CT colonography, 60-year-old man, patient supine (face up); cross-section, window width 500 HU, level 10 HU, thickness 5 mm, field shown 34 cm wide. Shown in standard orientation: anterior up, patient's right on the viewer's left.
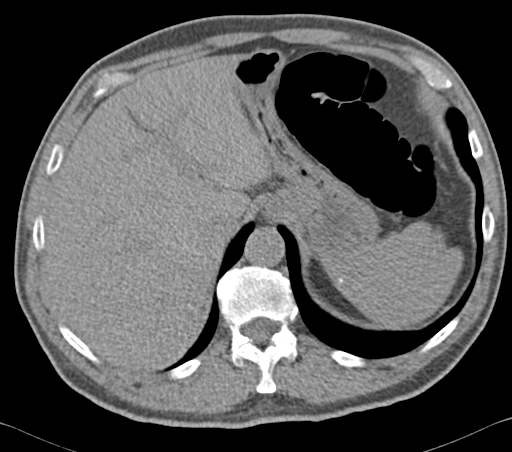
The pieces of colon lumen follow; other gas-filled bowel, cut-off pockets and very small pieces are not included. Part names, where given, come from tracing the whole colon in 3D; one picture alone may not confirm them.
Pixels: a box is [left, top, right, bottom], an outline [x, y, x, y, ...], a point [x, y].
Level: about 15 cm above the iliac crests. 3 separate pieces of colon lumen.
Left colic (splenic) flexure running into the transverse colon, on the patient's left, at outline [314, 54, 327, 54, 335, 61, 349, 58, 367, 66, 356, 97, 342, 99, 323, 88, 310, 91, 308, 97, 317, 100, 319, 106, 326, 101, 336, 104, 338, 111, 343, 105, 359, 103, 375, 112, 382, 124, 386, 122, 395, 132, 395, 141, 402, 140, 407, 145, 409, 152, 404, 159, 413, 171, 432, 180, 432, 200, 425, 210, 413, 214, 406, 211, 405, 204, 395, 210, 377, 204, 371, 195, 361, 193, 338, 176, 291, 131, 277, 104, 282, 75, 289, 65]: 4.5 cm wide, gas-filled, no fluid. Transverse colon, on the patient's left, at [364, 73, 382, 99]: 0.9 cm wide, no fluid. Left colic (splenic) flexure, on the patient's left, at [414, 150, 428, 167]: 0.9 cm wide, gas only.
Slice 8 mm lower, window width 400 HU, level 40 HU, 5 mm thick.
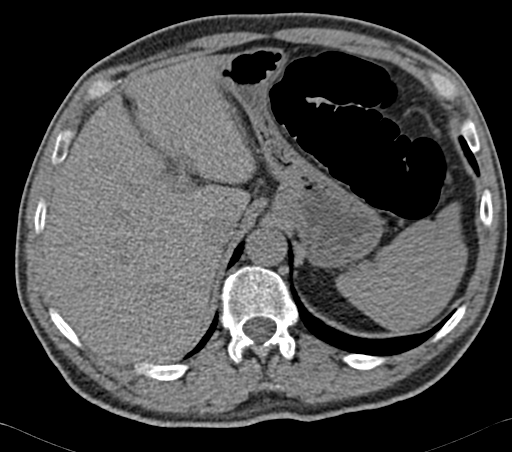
The open lumen of the colon shows in one place.
Left colic (splenic) flexure running into the transverse colon, on the patient's left, at outline [326, 53, 352, 57, 383, 70, 388, 78, 383, 92, 372, 105, 354, 97, 340, 102, 306, 93, 301, 96, 304, 103, 313, 105, 315, 110, 322, 105, 332, 107, 333, 114, 339, 108, 374, 111, 380, 116, 379, 124, 384, 120, 391, 122, 397, 128, 391, 142, 401, 137, 408, 141, 399, 159, 405, 174, 412, 171, 408, 158, 413, 144, 421, 139, 433, 143, 441, 158, 441, 177, 437, 198, 425, 214, 407, 217, 371, 203, 304, 148, 298, 140, 300, 136, 292, 134, 277, 118, 272, 89, 294, 62, 320, 63]: 4.4 cm wide, no fluid.
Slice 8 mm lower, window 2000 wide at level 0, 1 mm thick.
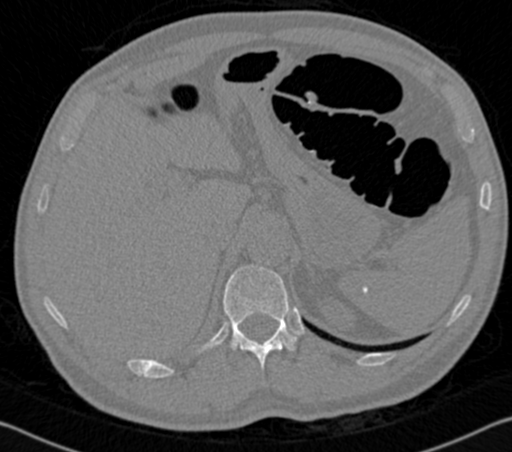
The open lumen of the colon shows in 3 places.
Right colic (hepatic) flexure, on the patient's right, at [173, 86, 197, 109]: 1.4 cm wide, filled with gas. Left colic (splenic) flexure running into the transverse colon, on the patient's left, at outline [274, 95, 296, 102, 310, 112, 325, 112, 329, 117, 354, 114, 375, 118, 374, 127, 386, 123, 394, 135, 385, 143, 390, 145, 398, 138, 404, 143, 393, 159, 396, 175, 403, 169, 402, 160, 409, 146, 417, 139, 431, 140, 449, 172, 440, 198, 414, 216, 390, 210, 390, 190, 381, 206, 367, 201, 364, 192, 358, 194, 352, 188, 353, 174, 346, 178, 333, 173, 336, 161, 318, 157, 316, 149, 303, 145, 303, 130, 295, 133, 290, 120, 280, 120, 273, 106]: 3.5 cm wide, gas-filled, no fluid. Transverse colon, on the patient's left, at outline [329, 54, 357, 59, 390, 74, 400, 85, 398, 104, 384, 112, 335, 107, 318, 102, 318, 95, 310, 89, 303, 93, 306, 100, 276, 88, 296, 67, 305, 67, 308, 59]: 3.3 cm wide, filled with gas.